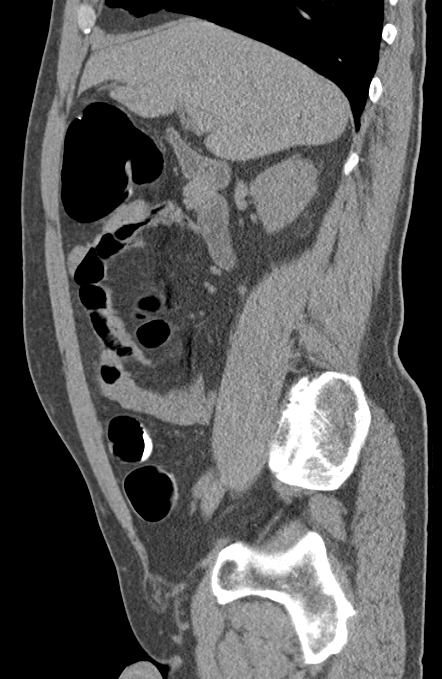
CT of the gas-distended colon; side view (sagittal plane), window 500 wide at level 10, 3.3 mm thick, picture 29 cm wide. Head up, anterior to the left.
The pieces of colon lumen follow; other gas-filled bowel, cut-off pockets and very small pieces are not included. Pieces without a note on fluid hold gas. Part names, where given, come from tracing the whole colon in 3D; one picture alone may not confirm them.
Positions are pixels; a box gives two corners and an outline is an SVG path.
The fluid lies against the posterior wall of the bowel, so the patient is supine (face up).
The plane lies 6 cm right of the midline. 4 separate pieces of colon lumen.
Hepatic flexure at outline M95 105L115 108L124 115L135 130L153 143L160 166L155 176L139 182L134 179L133 157L129 154L122 167L126 183L119 193L121 200L99 217L81 220L69 214L63 200L65 144L75 120L85 126L95 123L87 114Z: 4.0 cm wide. Sigmoid colon at x1=109 y1=417 x2=150 y2=460: 1.6 cm wide, about 15% fluid, tagged bright, near 830 HU, up to 8 mm deep, fluid at x1=139 y1=430 x2=150 y2=460. Sigmoid colon at x1=125 y1=467 x2=169 y2=519: 2.5 cm wide. Cecum at x1=139 y1=321 x2=167 y2=345: 1.5 cm wide.